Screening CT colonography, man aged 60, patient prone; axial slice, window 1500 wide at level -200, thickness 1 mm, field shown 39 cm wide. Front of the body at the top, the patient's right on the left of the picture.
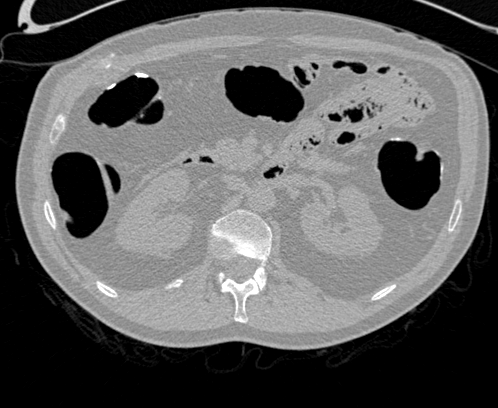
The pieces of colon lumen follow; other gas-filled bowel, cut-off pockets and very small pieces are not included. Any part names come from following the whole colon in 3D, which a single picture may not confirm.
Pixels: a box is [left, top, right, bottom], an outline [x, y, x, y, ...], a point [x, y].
Height: about 12 cm above the top of the iliac crests. The open lumen of the colon shows in 6 places.
Ascending colon near the right colic (hepatic) flexure, on the patient's right, at [52, 153, 107, 237]: 3.7 cm wide, no fluid. Transverse colon, on the patient's right, at outline [136, 73, 145, 74, 157, 85, 156, 92, 139, 109, 138, 114, 116, 126, 110, 126, 103, 121, 100, 123, 93, 121, 89, 116, 89, 110, 98, 98, 105, 91]: 2.7 cm wide, a little fluid, tagged (1770 HU), up to 5 mm deep, fluid at [133, 73, 147, 78]. Right colic (hepatic) flexure running into the ascending colon, on the patient's right, at [106, 165, 119, 191]: 0.7 cm wide, gas only. Transverse colon near the right colic (hepatic) flexure, on the patient's right, at outline [158, 101, 162, 104, 161, 117, 158, 120, 151, 123, 137, 121, 138, 118, 142, 119, 144, 117, 144, 113, 146, 112, 145, 111, 147, 108, 149, 108, 153, 103]: 1.2 cm wide, gas only. Transverse colon, near the midline, at [225, 66, 303, 121]: 3.7 cm wide, filled with gas. Descending colon, on the patient's left, at [378, 138, 439, 209]: 3.6 cm wide, gas-filled; some tagged residue lies along the wall.
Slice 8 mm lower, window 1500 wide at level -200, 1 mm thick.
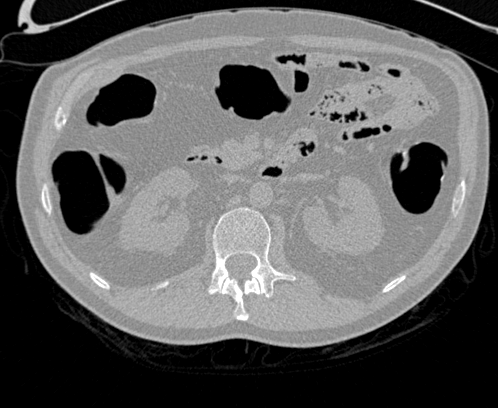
The open lumen of the colon shows in 5 places.
Ascending colon near the right colic (hepatic) flexure, on the patient's right, at [52, 151, 108, 233]: 3.5 cm wide, no fluid. Transverse colon, on the patient's right, at [87, 74, 155, 125]: 3.3 cm wide, no fluid. Ascending colon near the right colic (hepatic) flexure, on the patient's right, at outline [100, 155, 112, 160, 122, 169, 124, 173, 123, 186, 117, 192, 106, 177, 100, 161]: 1.4 cm wide, gas-filled, no fluid. Transverse colon, near the midline, at [216, 65, 288, 118]: 3.8 cm wide, no fluid. Descending colon, on the patient's left, at [391, 143, 446, 213]: 3.3 cm wide, filled with gas.
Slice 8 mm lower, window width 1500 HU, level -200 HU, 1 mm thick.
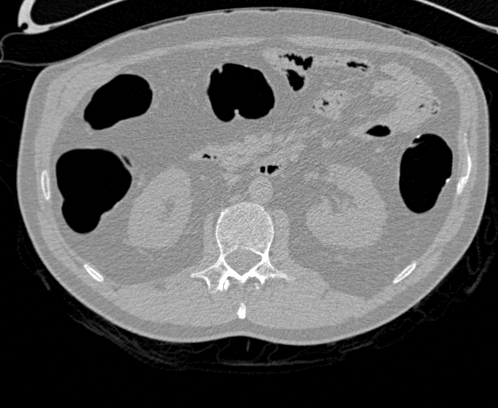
Colon lumen: 4 pieces.
Ascending colon near the right colic (hepatic) flexure, on the patient's right, at [56, 149, 130, 232]: 5.0 cm wide, gas-filled, no fluid. Transverse colon, on the patient's right, at [84, 75, 151, 128]: 3.3 cm wide, gas only. Transverse colon, near the midline, at [208, 64, 273, 120]: 3.3 cm wide, gas only. Descending colon, on the patient's left, at [400, 134, 451, 212]: 3.7 cm wide, filled with gas.